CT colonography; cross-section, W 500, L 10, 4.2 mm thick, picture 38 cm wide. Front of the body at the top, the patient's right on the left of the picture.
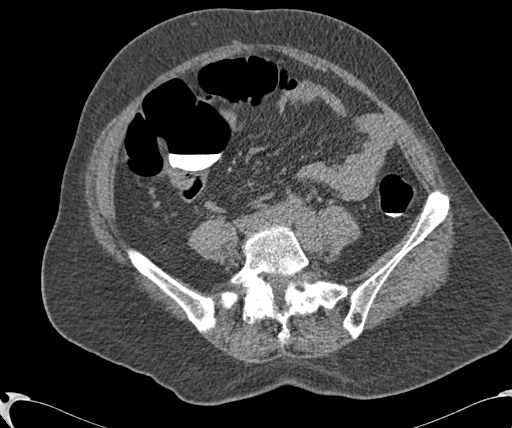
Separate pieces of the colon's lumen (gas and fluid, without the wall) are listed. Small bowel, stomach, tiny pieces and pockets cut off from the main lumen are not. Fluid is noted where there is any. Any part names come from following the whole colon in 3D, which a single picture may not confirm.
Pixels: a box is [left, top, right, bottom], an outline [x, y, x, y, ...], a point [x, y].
The fluid lies against the posterior wall of the bowel, so the patient is supine (face up).
The slice lies about 3 cm below the top of the iliac crests. The open lumen of the colon shows in 3 places.
1. Cecum near the ascending colon, on the patient's right: [126, 80, 219, 174]; 3.7 cm wide; fluid fills about 10%, tagged (950 HU), up to 13 mm deep, fluid at [171, 152, 218, 169].
2. Transverse colon, near the midline: [199, 58, 276, 97]; 2.6 cm wide.
3. Junction of the sigmoid and descending colon, on the patient's left: [381, 176, 411, 211]; 2.0 cm wide; gas, with bright residue at its wall.